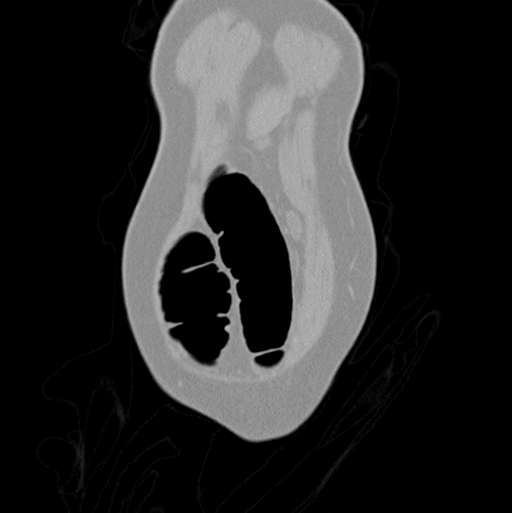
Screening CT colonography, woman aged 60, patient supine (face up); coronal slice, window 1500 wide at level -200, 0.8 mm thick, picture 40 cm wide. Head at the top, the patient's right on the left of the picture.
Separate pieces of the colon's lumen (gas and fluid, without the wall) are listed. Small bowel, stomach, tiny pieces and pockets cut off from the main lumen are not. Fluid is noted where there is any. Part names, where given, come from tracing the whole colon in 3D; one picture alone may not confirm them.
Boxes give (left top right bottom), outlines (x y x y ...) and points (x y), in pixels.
Colon lumen: 3 pieces.
Cecum near the ascending colon, on the patient's right, at (160 232 230 363): 4.2 cm wide. Transverse colon, across the midline, at outline (234 173 245 176 263 197 283 239 290 271 291 309 285 339 280 346 258 351 249 348 244 335 242 300 237 291 240 280 222 259 219 239 224 230 214 231 204 211 211 181): 4.8 cm wide. Transverse colon, near the midline, at outline (278 350 282 351 282 354 280 358 271 365 262 365 258 363 255 358 257 356): 1.0 cm wide.